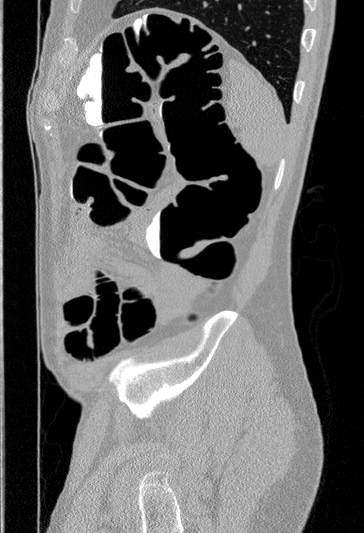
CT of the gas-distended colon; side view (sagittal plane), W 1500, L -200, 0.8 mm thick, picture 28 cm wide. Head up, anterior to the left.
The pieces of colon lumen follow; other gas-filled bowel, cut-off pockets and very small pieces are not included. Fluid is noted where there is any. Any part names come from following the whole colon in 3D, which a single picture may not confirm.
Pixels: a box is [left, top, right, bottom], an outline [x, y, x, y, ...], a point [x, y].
The fluid lies against the front wall of the bowel, so the patient is prone (face down).
The plane lies 11 cm left of the midline. The open lumen of the colon shows in 6 places.
Colon at outline [79, 166, 106, 176, 117, 201, 129, 210, 124, 217, 107, 225, 98, 224, 92, 220, 90, 213, 93, 209, 91, 205, 95, 201, 94, 197, 88, 195, 85, 201, 80, 201, 73, 193, 73, 180]: 2.2 cm wide, gas, with bright residue at its wall. Colon at outline [116, 33, 121, 35, 129, 61, 124, 71, 137, 72, 140, 81, 149, 86, 150, 93, 145, 101, 135, 96, 129, 99, 141, 106, 140, 116, 93, 125, 86, 121, 85, 100, 79, 97, 77, 88, 93, 55, 108, 36]: 3.9 cm wide, about 35% fluid, tagged bright, near 840 HU, up to 23 mm deep, fluid at [77, 47, 105, 125]. Colon at [78, 143, 104, 163]: 1.4 cm wide. Colon at outline [143, 121, 149, 122, 153, 136, 161, 146, 162, 150, 157, 153, 165, 157, 163, 168, 152, 187, 113, 173, 111, 162, 116, 152, 108, 148, 107, 143, 99, 136, 101, 130]: 3.4 cm wide, a little fluid, tagged (300 HU), up to 5 mm deep, fluid at [99, 130, 105, 138]. Colon at outline [114, 179, 123, 182, 136, 190, 143, 191, 146, 194, 146, 196, 142, 204, 136, 205, 128, 201, 125, 194, 116, 186]: 1.2 cm wide. Colon at outline [144, 14, 177, 25, 184, 18, 190, 32, 197, 26, 210, 36, 200, 50, 217, 47, 204, 59, 221, 54, 221, 65, 205, 70, 219, 75, 219, 85, 210, 87, 221, 97, 199, 108, 222, 107, 224, 119, 216, 123, 225, 123, 233, 143, 260, 173, 259, 201, 246, 223, 231, 237, 201, 238, 176, 254, 193, 258, 213, 243, 227, 242, 234, 262, 224, 278, 194, 274, 157, 257, 146, 240, 157, 212, 171, 203, 177, 207, 186, 186, 212, 190, 211, 183, 229, 176, 190, 180, 177, 169, 163, 117, 163, 103, 176, 95, 163, 97, 160, 89, 170, 70, 192, 56, 181, 52, 166, 63, 157, 54, 160, 68, 152, 78, 135, 60, 125, 33, 131, 28, 138, 46, 134, 22]: 4.5 cm wide, fluid fills about 5%, tagged (940 HU), up to 12 mm deep, fluid at [134, 14, 148, 33] and [146, 212, 161, 257].